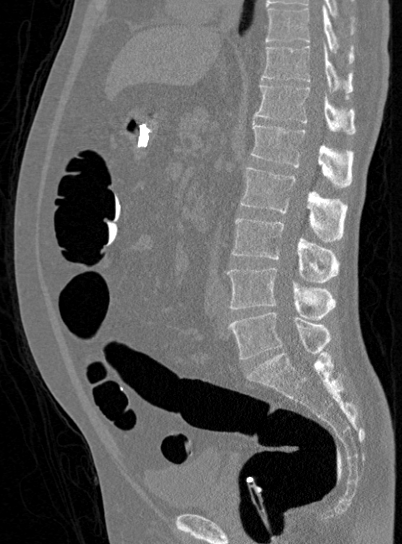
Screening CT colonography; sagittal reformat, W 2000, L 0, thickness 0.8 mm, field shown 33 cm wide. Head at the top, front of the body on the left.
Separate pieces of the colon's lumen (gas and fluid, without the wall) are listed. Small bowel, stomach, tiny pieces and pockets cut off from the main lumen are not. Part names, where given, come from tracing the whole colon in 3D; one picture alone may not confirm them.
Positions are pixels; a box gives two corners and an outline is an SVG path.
Patient supine: fluid settles along the posterior wall.
The plane lies in the midline. The open lumen of the colon shows in 6 places.
Transverse colon at x1=55 y1=151 x2=120 y2=264: 5.0 cm wide, 5% of it is fluid, contrast-tagged, about 1060 HU, fluid at x1=105 y1=196 x2=120 y2=244. Sigmoid colon at x1=59 y1=272 x2=108 y2=337: 4.1 cm wide, filled with gas. Sigmoid colon at x1=87 y1=362 x2=105 y2=382: 1.5 cm wide, gas only. Sigmoid colon at outline M110 381L117 383L119 390L124 394L127 400L123 412L130 409L135 416V422L129 429L118 427L114 423L115 421L108 418L95 402L93 388Z: 2.2 cm wide, filled with gas. Stretch from the rectum to the sigmoid colon at outline M112 342L153 359L180 380H199L264 402L268 405L267 416L285 409L314 422L331 435L340 452L339 481L321 499L282 511V530L273 534L263 503L264 490L256 477L247 476L244 481L251 504L269 533V542L256 541L245 530L241 518L240 473L255 454H291L299 446L264 445L256 432L200 428L187 422L179 411L152 404L125 382L107 360L104 350Z: 4.5 cm wide, under 5% fluid, tagged (580 HU), up to 6 mm deep, fluid at x1=335 y1=449 x2=341 y2=480. Sigmoid colon at x1=161 y1=434 x2=186 y2=463: 1.9 cm wide, gas-filled, no fluid.